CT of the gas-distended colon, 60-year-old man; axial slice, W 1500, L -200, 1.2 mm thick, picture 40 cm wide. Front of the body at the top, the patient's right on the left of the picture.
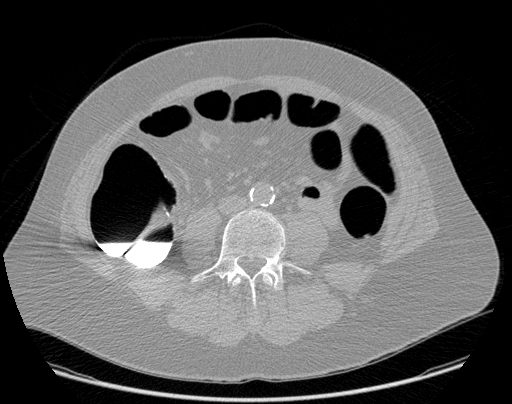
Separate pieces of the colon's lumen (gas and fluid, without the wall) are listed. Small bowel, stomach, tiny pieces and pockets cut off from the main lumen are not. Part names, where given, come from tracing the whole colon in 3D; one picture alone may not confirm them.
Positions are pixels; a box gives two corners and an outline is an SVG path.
Position: supine (lying on the back), as the fluid layers on the back side.
Level: about 1 cm above the top of the iliac crests. 3 separate pieces of colon lumen.
1. Ascending colon running into the cecum, on the patient's right: x1=91 y1=144 x2=175 y2=267; 4.7 cm wide; about 25% fluid, tagged (1880 HU), up to 29 mm deep, fluid at x1=99 y1=231 x2=171 y2=267.
2. Descending colon, on the patient's left: x1=340 y1=187 x2=385 y2=237; 3.4 cm wide; no fluid.
3. Descending colon, on the patient's left: outline M366 125L374 128L383 140L389 161L387 163L394 183V188L389 192H385L380 185L371 181L362 172L354 158L351 148L352 140L362 126L365 127Z; 2.5 cm wide; gas-filled, no fluid.